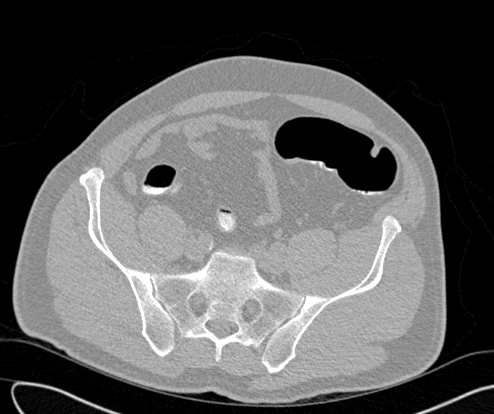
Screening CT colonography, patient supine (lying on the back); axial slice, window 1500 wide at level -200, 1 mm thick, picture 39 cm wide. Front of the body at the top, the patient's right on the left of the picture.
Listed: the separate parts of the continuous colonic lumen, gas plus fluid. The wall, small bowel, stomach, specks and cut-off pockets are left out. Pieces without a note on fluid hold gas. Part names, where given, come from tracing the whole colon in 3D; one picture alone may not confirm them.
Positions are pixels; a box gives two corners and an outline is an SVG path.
The slice lies about 6 cm below the iliac crests. Colon lumen: one piece.
1. Sigmoid colon, on the patient's left: outline M303 117L333 121L364 135L372 141L369 154L373 158L386 148L395 161L391 183L380 194H363L349 186L337 168L327 166L322 160L282 156L275 143L279 129L286 122Z; 3.3 cm wide; a little fluid, tagged (300 HU), up to 4 mm deep, fluid at x1=358 y1=190 x2=370 y2=194 and x1=374 y1=190 x2=382 y2=194.